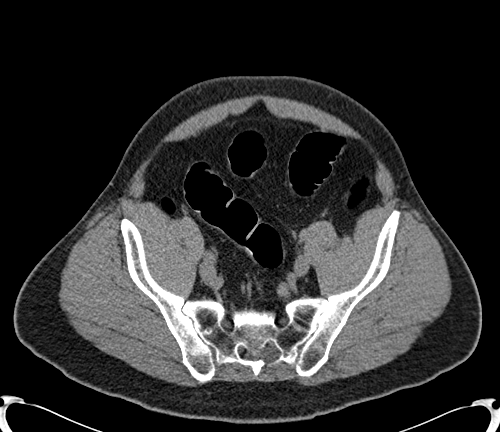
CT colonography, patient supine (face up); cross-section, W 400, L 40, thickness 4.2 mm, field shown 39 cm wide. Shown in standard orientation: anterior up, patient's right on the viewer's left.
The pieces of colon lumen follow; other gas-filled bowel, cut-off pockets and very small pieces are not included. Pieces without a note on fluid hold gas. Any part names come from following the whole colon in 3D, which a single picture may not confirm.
Pixels: a box is [left, top, right, bottom], an outline [x, y, x, y, ...], a point [x, y].
Height: about 8 cm below the iliac crests. 4 separate pieces of colon lumen.
Sigmoid colon near the rectum, near the midline, at outline [195, 165, 201, 165, 204, 174, 217, 177, 221, 185, 229, 190, 231, 195, 223, 205, 225, 211, 238, 200, 253, 212, 255, 222, 240, 241, 208, 220, 200, 208, 194, 208, 189, 202, 185, 183]: 2.7 cm wide. Sigmoid colon, near the midline, at [229, 133, 264, 174]: 2.6 cm wide. Rectosigmoid region, near the midline, at [247, 225, 280, 263]: 2.2 cm wide. Sigmoid colon, on the patient's left, at [290, 134, 339, 192]: 2.5 cm wide.